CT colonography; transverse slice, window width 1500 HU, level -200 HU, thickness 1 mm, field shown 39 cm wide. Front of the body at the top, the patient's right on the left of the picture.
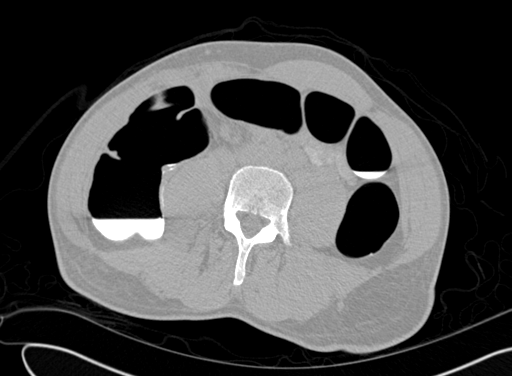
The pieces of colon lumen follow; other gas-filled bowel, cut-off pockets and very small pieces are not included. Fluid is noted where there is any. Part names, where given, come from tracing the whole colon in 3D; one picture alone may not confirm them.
Pixels: a box is [left, top, right, bottom], an outline [x, y, x, y, ...], a point [x, y].
Position: supine (lying on the back), as the fluid layers on the back side.
Level: at the top of the iliac crests. 5 separate pieces of colon lumen.
1. Cecum near the ascending colon, on the patient's right: outline [182, 86, 191, 91, 193, 104, 181, 109, 175, 119, 178, 121, 185, 113, 197, 109, 206, 129, 207, 144, 194, 155, 160, 167, 157, 197, 162, 234, 158, 239, 150, 241, 139, 235, 121, 241, 108, 239, 95, 227, 88, 206, 96, 165, 103, 154, 121, 159, 108, 144, 144, 101, 150, 99, 149, 111, 168, 108, 173, 104, 165, 100, 166, 91]; 5.2 cm wide; 15% of it is fluid, tagged bright, near 830 HU, up to 20 mm deep, fluid at [92, 216, 162, 241].
2. Sigmoid colon, across the midline: [211, 79, 301, 133]; 3.5 cm wide.
3. Sigmoid colon, on the patient's left: [305, 92, 353, 142]; 3.3 cm wide.
4. Descending colon near the sigmoid colon, on the patient's left: [336, 183, 398, 256]; 4.0 cm wide.
5. Sigmoid colon near the descending colon, on the patient's left: [347, 117, 390, 178]; 3.3 cm wide; 10% of it is fluid, tagged bright, near 740 HU, up to 8 mm deep, fluid at [352, 169, 384, 178].